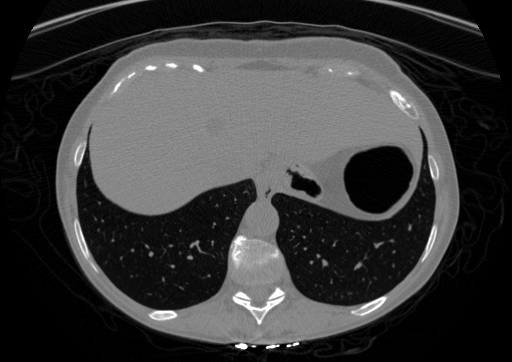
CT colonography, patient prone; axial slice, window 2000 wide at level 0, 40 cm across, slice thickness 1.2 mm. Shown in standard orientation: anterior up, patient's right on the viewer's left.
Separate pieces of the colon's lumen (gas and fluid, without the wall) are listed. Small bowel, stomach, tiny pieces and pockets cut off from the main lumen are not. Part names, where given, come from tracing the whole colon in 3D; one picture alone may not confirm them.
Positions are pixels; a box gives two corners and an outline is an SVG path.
The slice lies about 19 cm above the iliac crests. Colon lumen: one piece.
1. Splenic flexure, on the patient's left: x1=344 y1=147 x2=412 y2=212; 4.6 cm wide; gas-filled, no fluid.